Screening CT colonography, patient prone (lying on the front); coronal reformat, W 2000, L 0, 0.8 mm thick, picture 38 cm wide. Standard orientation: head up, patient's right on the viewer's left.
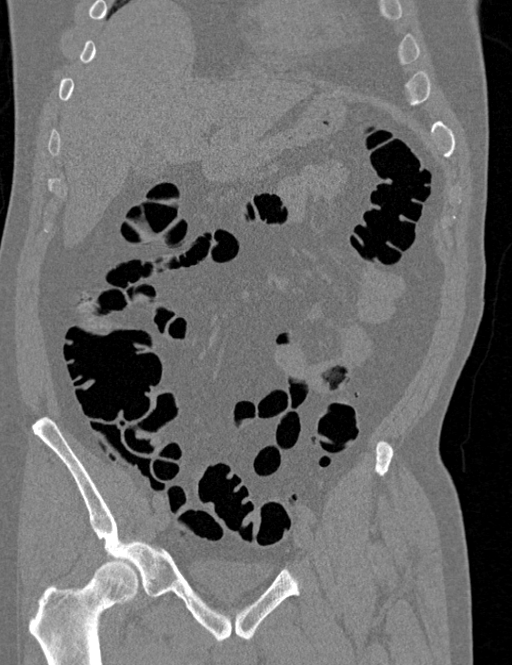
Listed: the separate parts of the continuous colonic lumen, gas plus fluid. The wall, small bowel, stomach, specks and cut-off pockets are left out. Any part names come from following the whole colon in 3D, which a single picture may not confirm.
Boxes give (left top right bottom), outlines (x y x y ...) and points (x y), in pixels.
Colon lumen: 11 pieces.
1. Cecum, on the patient's right: (64 327 161 420); 4.0 cm wide; gas only.
2. Hepatic flexure, on the patient's right: (121 223 139 242); 0.8 cm wide; filled with gas.
3. Hepatic flexure, on the patient's right: (127 206 140 217); 0.7 cm wide; no fluid.
4. Hepatic flexure, on the patient's right: (143 203 176 232); 1.8 cm wide; gas only.
5. Hepatic flexure, on the patient's right: (147 183 178 198); 1.1 cm wide; gas-filled, no fluid.
6. Hepatic flexure, on the patient's right: outline (182 220 186 223 184 235 178 242 174 244 168 242 170 235 169 232); 0.9 cm wide; no fluid.
7. Sigmoid colon, near the midline: outline (217 464 223 464 229 468 225 475 227 480 234 475 240 480 232 488 233 493 238 492 242 486 246 488 247 495 240 500 240 504 243 505 249 501 252 504 252 510 241 519 240 524 247 526 251 522 250 541 243 538 238 530 229 528 225 520 215 511 213 501 203 501 200 498 200 480 208 467); 2.1 cm wide; almost all gas.
8. Sigmoid colon, near the midline: (257 502 289 545); 1.9 cm wide; gas-filled, no fluid.
9. Junction of the sigmoid and descending colon, on the patient's left: (318 403 357 451); 2.4 cm wide; no fluid.
10. Transverse colon, on the patient's left: outline (395 139 418 161 419 172 424 169 429 172 430 180 423 184 429 187 429 194 423 201 410 198 421 205 416 220 402 213 397 216 402 222 414 223 413 241 402 250 387 239 384 243 400 255 396 261 384 263 376 255 365 258 351 243 351 236 362 247 365 245 355 228 359 225 366 228 364 214 381 209 371 200 377 186 393 182 378 175 371 154); 2.7 cm wide; no fluid.
11. Transverse colon near the splenic flexure, on the patient's left: outline (378 131 385 131 390 133 391 135 384 141 378 143 373 147 368 148 367 138); 0.9 cm wide; gas only.